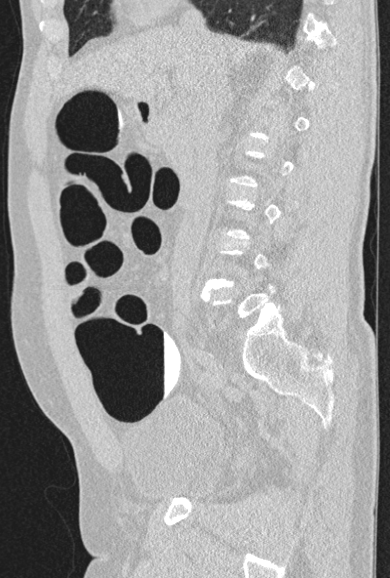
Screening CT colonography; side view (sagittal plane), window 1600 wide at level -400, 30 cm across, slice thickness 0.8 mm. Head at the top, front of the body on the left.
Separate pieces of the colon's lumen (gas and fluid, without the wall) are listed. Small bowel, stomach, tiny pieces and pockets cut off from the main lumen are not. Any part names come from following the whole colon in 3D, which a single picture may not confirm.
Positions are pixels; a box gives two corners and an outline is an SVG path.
The fluid lies against the back wall of the bowel, so the patient is supine.
The plane lies 3 cm right of the midline. 3 separate pieces of colon lumen.
Transverse colon at x1=56 y1=91 x2=123 y2=152: 4.6 cm wide, 5% of it is fluid, tagged (210 HU), up to 5 mm deep, fluid at x1=117 y1=112 x2=123 y2=140. Sigmoid colon at x1=60 y1=184 x2=105 y2=245: 3.3 cm wide, no fluid. Cecum at x1=75 y1=319 x2=180 y2=421: 6.1 cm wide, 10% of it is fluid, tagged (760 HU), up to 15 mm deep, fluid at x1=162 y1=334 x2=180 y2=398.